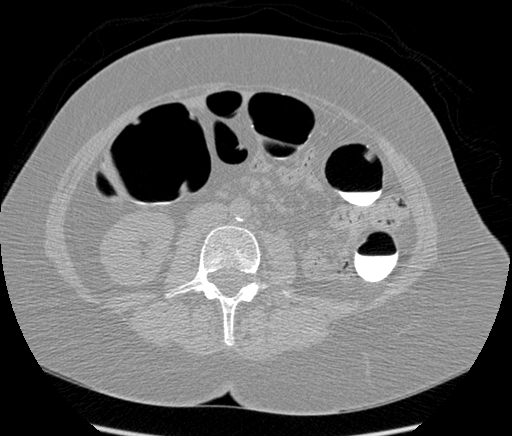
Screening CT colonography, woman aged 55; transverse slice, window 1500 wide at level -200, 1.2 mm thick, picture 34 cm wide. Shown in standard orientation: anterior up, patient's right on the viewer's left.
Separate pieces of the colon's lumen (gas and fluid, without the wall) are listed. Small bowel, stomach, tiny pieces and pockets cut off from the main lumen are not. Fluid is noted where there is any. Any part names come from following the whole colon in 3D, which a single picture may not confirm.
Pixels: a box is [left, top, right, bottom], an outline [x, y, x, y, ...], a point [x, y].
Position: supine (face up), as the fluid layers on the posterior side.
Height: about 3 cm above the iliac crests. 6 separate pieces of colon lumen.
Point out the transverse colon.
On the patient's left, [248, 93, 313, 144], 2.9 cm wide; on the patient's left, [267, 145, 293, 156], 0.7 cm wide; on the patient's left, [325, 144, 381, 205], 2.9 cm wide, about 20% fluid, contrast-tagged, about 1490 HU, up to 11 mm deep, fluid at [337, 189, 380, 205].
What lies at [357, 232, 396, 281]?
Descending colon, 2.5 cm wide, about 60% fluid, tagged bright, near 1460 HU, up to 20 mm deep, fluid at [357, 252, 396, 281].
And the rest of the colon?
Ascending colon, on the patient's right, [97, 175, 113, 194], 0.6 cm wide.
Ascending colon near the hepatic flexure, on the patient's right, [111, 103, 210, 206], 4.9 cm wide, a little fluid, tagged bright, near 240 HU, up to 5 mm deep, fluid at [136, 199, 171, 206].